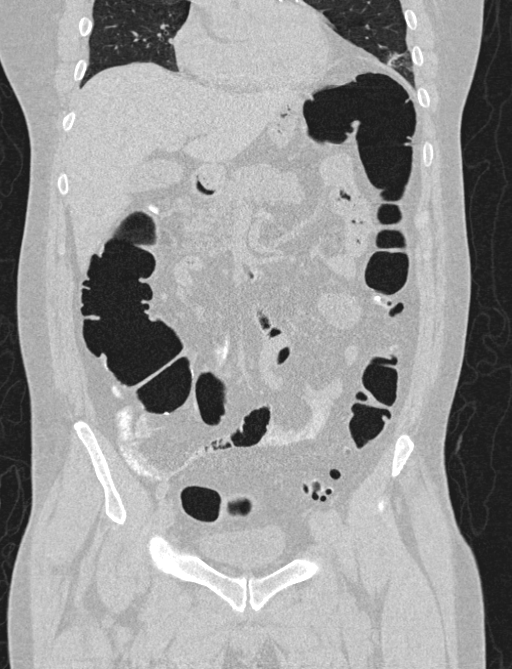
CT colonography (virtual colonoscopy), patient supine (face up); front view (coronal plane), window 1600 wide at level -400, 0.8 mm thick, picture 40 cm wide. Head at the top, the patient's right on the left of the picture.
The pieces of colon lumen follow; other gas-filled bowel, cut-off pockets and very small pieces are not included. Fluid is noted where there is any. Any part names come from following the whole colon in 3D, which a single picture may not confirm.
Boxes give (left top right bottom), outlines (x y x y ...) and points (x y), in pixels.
Colon lumen: 12 pieces.
1. Ascending colon, on the patient's right: outline (137 213 151 220 154 235 153 245 133 245 151 254 154 260 149 276 137 279 151 291 149 299 139 302 148 305 142 311 147 319 162 322 172 330 181 348 155 371 129 385 109 368 103 351 97 356 88 347 84 321 99 321 101 317 83 315 81 308 83 289 91 289 83 283 90 280 92 256 101 258 105 245 116 237 120 225); 4.7 cm wide; a trace of fluid.
2. Cecum near the ascending colon, on the patient's right: outline (181 358 187 361 190 374 190 386 185 400 171 411 147 410 139 398 138 389); 2.9 cm wide.
3. Sigmoid colon, on the patient's right: (181 487 219 520); 2.4 cm wide.
4. Cecum, on the patient's right: (196 373 223 423); 2.0 cm wide.
5. Sigmoid colon, near the midline: (230 501 249 513); 0.8 cm wide.
6. Descending colon running into the left colic (splenic) flexure, on the patient's left: outline (369 73 385 75 400 85 408 96 404 102 410 100 414 111 413 132 405 136 410 140 402 143 411 148 410 169 396 200 385 199 385 190 377 188 368 177 356 138 361 123 358 119 349 123 351 131 345 131 345 138 336 142 309 134 304 116 304 103 313 101 315 93 355 83 359 75); 4.2 cm wide.
7. Sigmoid-descending junction, on the patient's left: outline (355 404 364 405 369 408 387 410 390 415 389 417 385 414 381 415 380 418 383 422 381 429 371 439 368 439 359 447 354 440 350 428 350 422 355 414 352 408); 2.3 cm wide.
8. Sigmoid-descending junction, on the patient's left: (363 358 396 405); 2.3 cm wide.
9. Descending colon, on the patient's left: (365 252 407 293); 3.0 cm wide.
10. Descending colon, on the patient's left: (377 231 403 247); 1.4 cm wide.
11. Descending colon, on the patient's left: (378 204 400 223); 1.4 cm wide.
12. Descending colon, on the patient's left: (390 303 402 315); 0.5 cm wide.